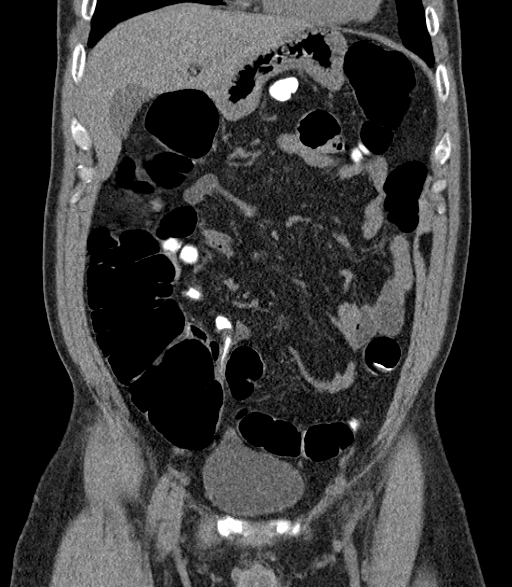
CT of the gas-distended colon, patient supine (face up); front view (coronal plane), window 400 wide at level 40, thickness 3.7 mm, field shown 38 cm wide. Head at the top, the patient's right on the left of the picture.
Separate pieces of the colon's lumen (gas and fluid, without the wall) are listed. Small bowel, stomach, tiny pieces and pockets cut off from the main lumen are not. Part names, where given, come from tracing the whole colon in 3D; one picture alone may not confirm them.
Boxes give (left top right bottom), outlines (x y x y ...) and points (x y), in pixels.
The open lumen of the colon shows in 13 places.
1. Ascending colon near the cecum, on the patient's right: outline (130 232 145 233 156 249 132 260 134 265 154 256 171 265 170 280 154 281 169 284 170 293 154 294 152 300 159 302 150 309 172 301 182 328 137 374 118 377 112 353 105 354 97 337 114 329 96 331 92 317 108 307 93 308 89 301 89 289 104 284 88 279 91 266 118 267 92 257 119 249 120 237); 3.9 cm wide; filled with gas.
2. Ascending colon, on the patient's right: (90 233 115 250); 1.1 cm wide; filled with gas.
3. Cecum, on the patient's right: (133 341 221 447); 4.4 cm wide; a trace of fluid.
4. Hepatic flexure, on the patient's right: (146 90 217 155); 4.2 cm wide; gas-filled, no fluid.
5. Ascending colon near the hepatic flexure, on the patient's right: (154 167 179 182); 1.0 cm wide; filled with gas.
6. Hepatic flexure running into the ascending colon, on the patient's right: (159 155 188 170); 1.0 cm wide; gas only.
7. Sigmoid colon, near the midline: (227 348 261 395); 2.0 cm wide; gas only.
8. Sigmoid colon, near the midline: outline (253 414 266 416 271 419 273 424 279 421 289 424 295 431 295 437 299 438 297 454 292 449 285 454 280 454 267 448 264 443 257 445 250 442 242 432 240 424); 2.2 cm wide; gas-filled, no fluid.
9. Transverse colon, near the midline: (272 79 296 99); 1.3 cm wide; filled with fluid, tagged (1320 HU).
10. Sigmoid colon, on the patient's left: (306 424 351 459); 2.3 cm wide; no fluid.
11. Splenic flexure running into the transverse colon, on the patient's left: outline (360 43 402 56 411 70 406 75 413 80 410 89 400 88 397 92 406 95 402 98 405 108 389 127 393 134 380 151 371 150 360 140 366 124 383 124 367 115 370 112 362 106 345 69 347 54); 3.7 cm wide; almost all gas.
12. Sigmoid-descending junction, on the patient's left: (367 338 398 366); 1.9 cm wide; gas-filled; some tagged residue lies along the wall.
13. Descending colon, on the patient's left: (386 162 424 228); 2.4 cm wide; no fluid.